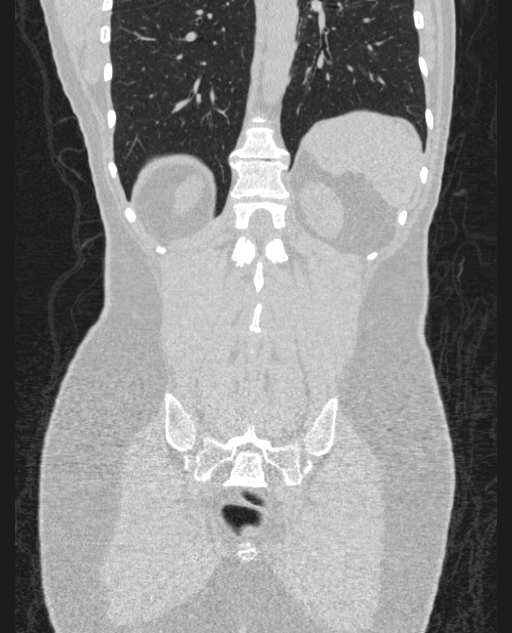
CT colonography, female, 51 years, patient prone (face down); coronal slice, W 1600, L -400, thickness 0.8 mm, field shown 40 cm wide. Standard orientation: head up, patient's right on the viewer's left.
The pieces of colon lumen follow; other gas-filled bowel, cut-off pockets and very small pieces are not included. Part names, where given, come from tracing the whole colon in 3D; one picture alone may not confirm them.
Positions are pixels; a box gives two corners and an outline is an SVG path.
Colon lumen: one piece.
1. Rectum, near the midline: x1=223 y1=506 x2=257 y2=526; 1.3 cm wide; filled with gas.